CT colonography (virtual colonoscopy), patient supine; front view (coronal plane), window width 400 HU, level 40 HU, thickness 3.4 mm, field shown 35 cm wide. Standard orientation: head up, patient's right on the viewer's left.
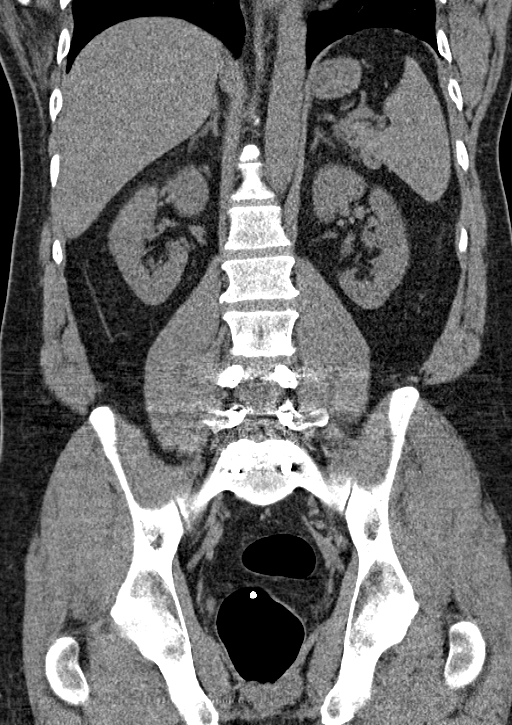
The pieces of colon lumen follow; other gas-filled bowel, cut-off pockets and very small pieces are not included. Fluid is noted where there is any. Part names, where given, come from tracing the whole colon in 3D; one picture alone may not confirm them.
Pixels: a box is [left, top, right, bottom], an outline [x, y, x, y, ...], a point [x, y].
Colon lumen: 2 pieces.
Rectum, near the midline, at [218, 590, 302, 680]: 3.7 cm wide. Rectosigmoid region, near the midline, at [244, 536, 313, 576]: 2.6 cm wide.